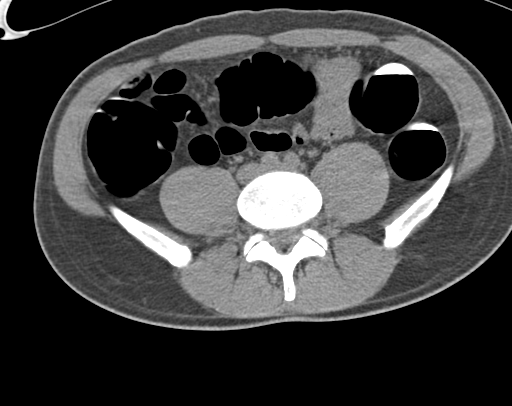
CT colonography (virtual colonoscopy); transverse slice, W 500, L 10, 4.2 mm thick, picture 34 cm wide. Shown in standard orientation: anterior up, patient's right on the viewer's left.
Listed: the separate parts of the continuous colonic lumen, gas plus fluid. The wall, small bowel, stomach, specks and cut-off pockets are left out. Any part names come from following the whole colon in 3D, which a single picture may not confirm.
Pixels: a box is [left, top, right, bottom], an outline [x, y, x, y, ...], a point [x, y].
Patient prone (face down): fluid settles along the front wall.
Level: about 1 cm below the iliac crests. 5 separate pieces of colon lumen.
| Part | Side | Place | Width | Content |
| --- | --- | --- | --- | --- |
| ascending colon | on the patient's right | [88, 101, 174, 182] | 3.8 cm | gas only |
| transverse colon | near the midline | [219, 53, 313, 124] | 3.2 cm | gas-filled, no fluid |
| transverse colon | on the patient's left | [351, 85, 359, 113] | 0.5 cm | filled with gas |
| transverse colon | on the patient's left | [361, 64, 416, 131] | 3.3 cm | fluid fills about 10%, tagged (790 HU), up to 9 mm deep, fluid at [375, 64, 410, 76] |
| junction of the sigmoid and descending colon | on the patient's left | [392, 124, 444, 178] | 2.8 cm | fluid fills about 5%, tagged bright, near 720 HU, up to 5 mm deep, fluid at [411, 124, 436, 131] |
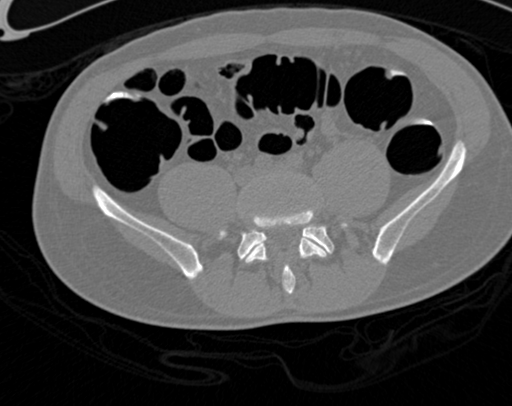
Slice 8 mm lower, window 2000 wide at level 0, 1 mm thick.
Colon lumen: 7 pieces.
| Part | Side | Place | Width | Content |
| --- | --- | --- | --- | --- |
| ascending colon | on the patient's right | [91, 93, 180, 191] | 4.1 cm | about 5% fluid, tagged bright, near 670 HU, fluid at [101, 93, 136, 105] |
| transverse colon | near the midline | [236, 55, 316, 113] | 2.9 cm | no fluid |
| transverse colon | near the midline | [236, 100, 252, 117] | 0.7 cm | gas only |
| transverse colon | on the patient's left | [318, 70, 325, 106] | 0.4 cm | gas only |
| transverse colon | on the patient's left | [327, 75, 340, 105] | 0.8 cm | gas only |
| transverse colon | on the patient's left | [344, 67, 411, 130] | 3.3 cm | a little fluid, tagged (610 HU), up to 5 mm deep, fluid at [391, 71, 404, 77] |
| junction of the sigmoid and descending colon | on the patient's left | [387, 119, 440, 173] | 3.0 cm | fluid fills about 5%, tagged (560 HU), up to 5 mm deep, fluid at [409, 119, 433, 126] |
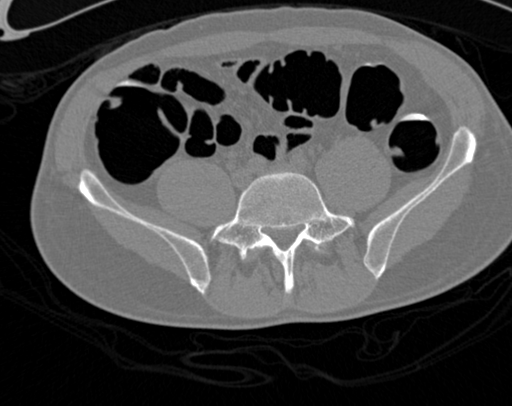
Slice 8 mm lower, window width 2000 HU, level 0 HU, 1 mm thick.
Colon lumen: 4 pieces.
| Part | Side | Place | Width | Content |
| --- | --- | --- | --- | --- |
| ascending colon near the cecum | on the patient's right | [96, 87, 186, 183] | 4.4 cm | gas, with bright residue at its wall |
| transverse colon | near the midline | [255, 51, 340, 116] | 3.4 cm | filled with gas |
| transverse colon | on the patient's left | [346, 65, 402, 130] | 3.3 cm | filled with gas |
| junction of the sigmoid and descending colon | on the patient's left | [389, 114, 438, 171] | 2.6 cm | about 10% fluid, tagged (880 HU), up to 5 mm deep, fluid at [401, 114, 428, 121] |